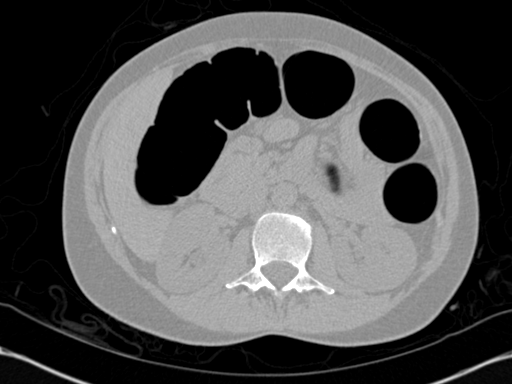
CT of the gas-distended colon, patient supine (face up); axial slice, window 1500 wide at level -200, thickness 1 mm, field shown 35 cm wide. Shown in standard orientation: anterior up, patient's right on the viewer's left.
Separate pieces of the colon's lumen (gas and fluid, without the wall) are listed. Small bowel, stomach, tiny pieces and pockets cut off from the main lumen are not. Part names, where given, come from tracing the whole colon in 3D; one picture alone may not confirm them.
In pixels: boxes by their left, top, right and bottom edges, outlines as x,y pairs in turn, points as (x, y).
The slice lies about 8 cm above the top of the iliac crests. The open lumen of the colon shows in 4 places.
Transverse colon running into the right colic (hepatic) flexure, on the patient's right, at outline (234,48,253,49,257,56,264,52,272,59,277,71,279,105,271,113,257,116,252,113,248,98,246,120,232,129,215,118,213,123,226,138,198,185,187,194,175,195,169,203,148,201,136,186,137,157,148,129,155,125,166,91,196,64,210,65,218,53): 4.9 cm wide, filled with gas. Transverse colon, near the midline, at (l=283, t=51, r=353, b=118): 4.3 cm wide, gas only. Transverse colon, on the patient's left, at (l=360, t=99, r=418, b=162): 3.7 cm wide, no fluid. Descending colon, on the patient's left, at (l=384, t=164, r=436, b=222): 3.6 cm wide, no fluid.